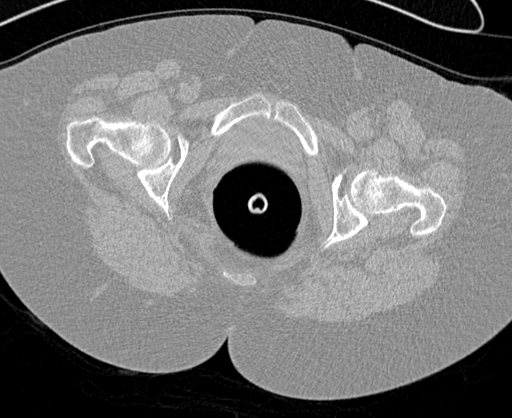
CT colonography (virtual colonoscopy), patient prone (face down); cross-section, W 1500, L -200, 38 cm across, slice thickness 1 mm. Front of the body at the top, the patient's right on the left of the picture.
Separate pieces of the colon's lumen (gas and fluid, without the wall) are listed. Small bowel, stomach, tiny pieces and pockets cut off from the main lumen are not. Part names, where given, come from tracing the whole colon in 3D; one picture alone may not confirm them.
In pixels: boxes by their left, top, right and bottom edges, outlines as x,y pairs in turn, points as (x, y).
Level: about 15 cm below the iliac crests. One piece of colon lumen.
1. Rectum, near the midline: (l=213, t=164, r=300, b=256) (without the non-lumen island at outline (257,191,261,191,266,196,269,203,266,211,260,215,251,214,246,206,248,198)); 3.2 cm wide; no fluid.
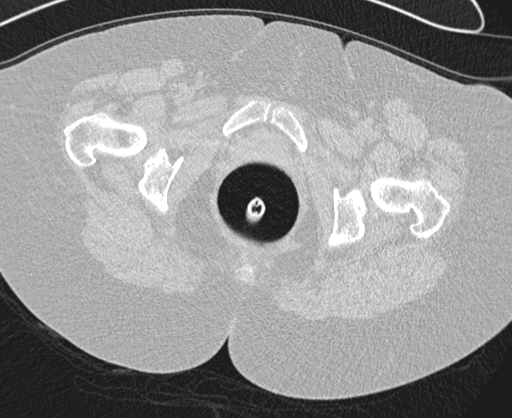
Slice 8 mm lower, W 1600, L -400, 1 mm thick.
One piece of colon lumen.
1. Rectum, near the midline: (l=218, t=164, r=298, b=240) (less an island that is not lumen, at outline (255,195,260,196,264,201,266,210,262,218,256,224,248,226,248,223,245,220,244,212,247,203)); 2.6 cm wide; gas, with bright residue at its wall.
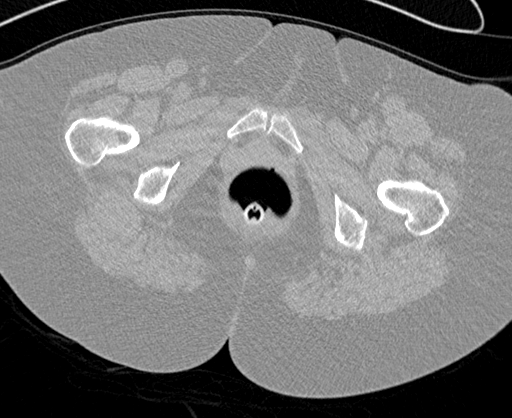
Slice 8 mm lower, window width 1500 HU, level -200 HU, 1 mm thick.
Colon lumen: one piece.
1. Rectum, near the midline: (l=230, t=169, r=290, b=214); 2.4 cm wide; gas only.